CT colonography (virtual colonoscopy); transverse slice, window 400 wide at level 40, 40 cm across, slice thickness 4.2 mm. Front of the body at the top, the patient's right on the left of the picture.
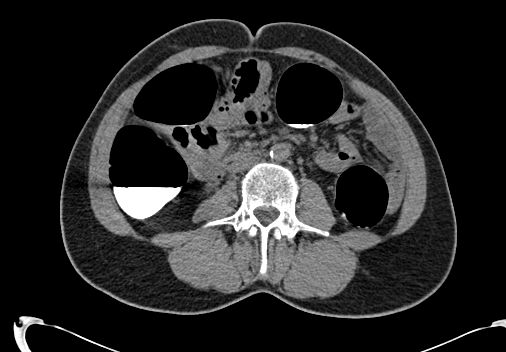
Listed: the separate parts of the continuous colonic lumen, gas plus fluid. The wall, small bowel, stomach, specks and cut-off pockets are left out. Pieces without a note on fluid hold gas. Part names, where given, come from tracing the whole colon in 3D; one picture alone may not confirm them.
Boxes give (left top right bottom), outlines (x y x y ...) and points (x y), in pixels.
Patient supine: fluid settles along the posterior wall.
Height: about 3 cm above the iliac crests. 4 separate pieces of colon lumen.
| Part | Side | Place | Width | Content |
| --- | --- | --- | --- | --- |
| ascending colon | on the patient's right | (110 127 186 218) | 5.2 cm | about 30% fluid, tagged bright, near 870 HU, up to 27 mm deep, fluid at (114 185 178 218) |
| transverse colon | on the patient's right | (135 64 213 123) | 4.4 cm | gas |
| transverse colon | on the patient's left | (277 64 341 127) | 4.5 cm | under 5% fluid, tagged bright, near 480 HU, up to 4 mm deep, fluid at (289 123 313 127) |
| descending colon | on the patient's left | (336 167 386 225) | 3.6 cm | gas |